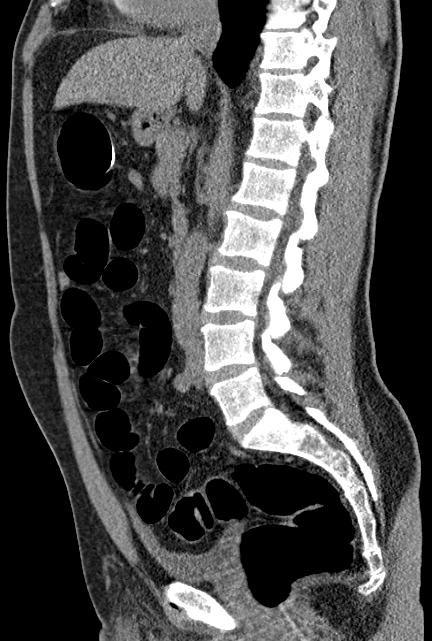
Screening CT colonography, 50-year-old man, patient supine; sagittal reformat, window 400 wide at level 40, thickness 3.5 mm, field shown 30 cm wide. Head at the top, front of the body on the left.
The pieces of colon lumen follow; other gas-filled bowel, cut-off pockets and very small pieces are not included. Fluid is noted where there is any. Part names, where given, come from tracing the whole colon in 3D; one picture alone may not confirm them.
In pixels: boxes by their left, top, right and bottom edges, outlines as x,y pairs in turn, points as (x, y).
The plane lies 1 cm right of the midline. 5 separate pieces of colon lumen.
1. Transverse colon: (l=59, t=115, r=110, b=187); 3.5 cm wide; gas-filled; some tagged residue lies along the wall.
2. Sigmoid colon: outline (187,498,191,499,192,518,202,532,192,539,188,538,181,531,175,530,169,524,170,517,176,512,178,508,178,503); 1.4 cm wide.
3. Sigmoid colon: (l=194, t=496, r=211, b=525); 0.5 cm wide.
4. Sigmoid colon: outline (216,480,226,483,226,485,237,494,244,508,241,516,237,517,233,513,228,518,218,516,207,489,208,484); 1.8 cm wide.
5. Rectum near the sigmoid colon: outline (245,465,250,465,255,473,262,466,282,466,324,481,334,490,352,529,351,538,340,543,350,551,345,566,296,576,287,583,283,599,275,604,264,603,253,591,250,570,244,561,244,537,266,526,302,531,296,519,324,509,329,503,314,501,288,512,267,511,251,500,237,478,237,468); 4.0 cm wide.